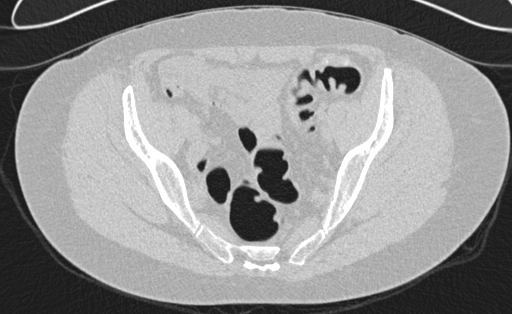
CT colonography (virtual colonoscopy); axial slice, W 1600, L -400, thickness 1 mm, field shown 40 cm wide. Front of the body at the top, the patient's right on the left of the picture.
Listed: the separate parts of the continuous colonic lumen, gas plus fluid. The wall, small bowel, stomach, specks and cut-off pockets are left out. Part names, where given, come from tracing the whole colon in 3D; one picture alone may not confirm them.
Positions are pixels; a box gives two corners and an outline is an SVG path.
Patient prone: fluid settles along the front wall.
Level: about 8 cm below the iliac crests. The open lumen of the colon shows in 3 places.
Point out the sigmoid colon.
Near the midline, x1=230 y1=186 x2=277 y2=240, 3.0 cm wide, filled with gas; near the midline, outline M264 150L282 152L281 159L286 162L287 168L281 179L284 181L288 180L295 189L297 195L294 200L284 202L274 199L260 186L258 175L263 169L254 162L257 152Z, 1.8 cm wide, no fluid; on the patient's left, outline M334 57H346L353 64V68L357 71L359 76L358 84L353 90L347 92V85L344 82H340L336 86V79L331 75L327 78V89L323 81L316 77V71L322 74L325 69L330 66V62Z, 1.8 cm wide, about 25% fluid, not tagged, about 60 HU, up to 9 mm deep, fluid at x1=330 y1=57 x2=353 y2=67.